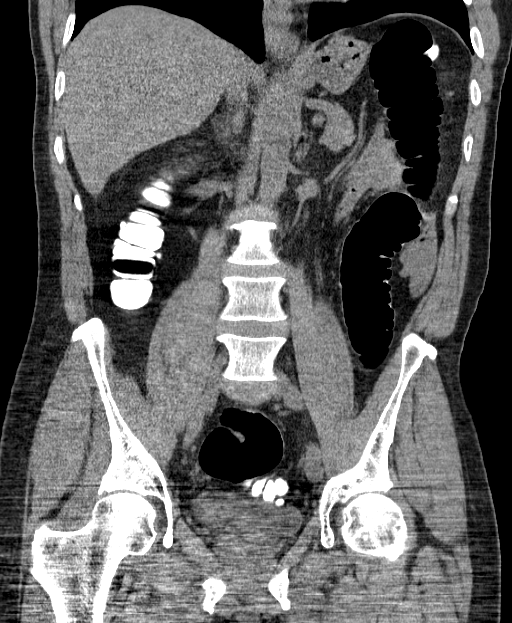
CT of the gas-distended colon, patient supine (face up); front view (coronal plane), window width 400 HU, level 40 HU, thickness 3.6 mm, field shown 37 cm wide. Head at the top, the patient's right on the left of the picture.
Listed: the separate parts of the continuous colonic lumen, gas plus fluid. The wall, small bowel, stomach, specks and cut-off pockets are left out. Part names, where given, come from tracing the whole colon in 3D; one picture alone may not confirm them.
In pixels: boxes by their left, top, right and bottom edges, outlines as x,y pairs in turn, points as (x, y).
6 separate pieces of colon lumen.
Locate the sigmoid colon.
Sigmoid colon near the rectum, near the midline, (l=200, t=411, r=281, b=480), 2.8 cm wide, gas-filled, no fluid; near the midline, (l=253, t=480, r=286, b=498), 1.2 cm wide, fluid-filled, almost no gas, tagged (1310 HU).
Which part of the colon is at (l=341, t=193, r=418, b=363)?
Descending colon near the sigmoid colon, 3.3 cm wide, no fluid.
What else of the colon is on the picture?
Ascending colon, on the patient's right, (l=111, t=210, r=163, b=308), 2.7 cm wide, fluid-filled, almost no gas, tagged bright, near 1100 HU.
Ascending colon, on the patient's right, (l=144, t=189, r=167, b=204), 0.9 cm wide, fluid-filled, almost no gas, contrast-tagged, about 400 HU.
Descending colon running into the splenic flexure, on the patient's left, outline (406,20,417,22,428,33,431,44,418,56,429,61,421,70,431,69,434,74,429,85,435,86,436,94,429,101,440,102,438,122,432,125,436,133,435,160,430,165,429,179,422,185,406,178,408,171,420,169,409,162,425,159,427,153,418,151,407,156,400,152,398,143,406,138,394,136,389,125,403,119,390,117,388,112,394,105,381,102,381,88,375,84,380,78,372,76,370,65,374,47,389,29), 3.3 cm wide, filled with gas.